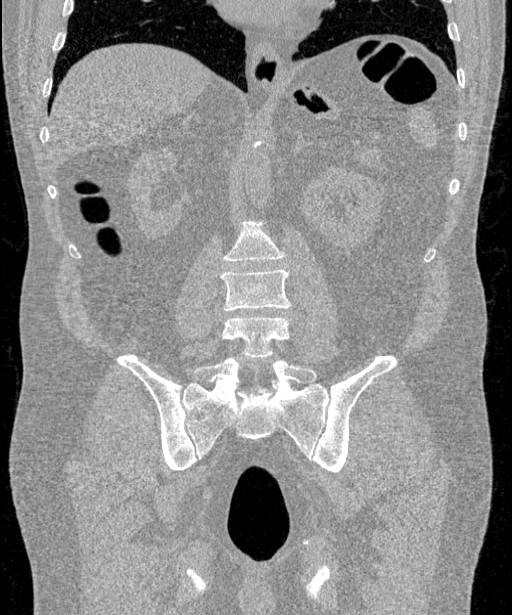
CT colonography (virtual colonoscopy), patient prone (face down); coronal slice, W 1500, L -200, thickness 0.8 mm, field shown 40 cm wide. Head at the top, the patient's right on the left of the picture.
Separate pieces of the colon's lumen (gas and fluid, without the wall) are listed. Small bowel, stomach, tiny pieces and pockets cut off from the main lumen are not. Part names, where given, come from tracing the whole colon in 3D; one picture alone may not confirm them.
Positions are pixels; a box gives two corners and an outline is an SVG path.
Colon lumen: 7 pieces.
1. Ascending colon near the right colic (hepatic) flexure, on the patient's right: x1=76 y1=182 x2=98 y2=192; 0.8 cm wide; no fluid.
2. Ascending colon near the right colic (hepatic) flexure, on the patient's right: x1=81 y1=197 x2=108 y2=222; 1.9 cm wide; gas-filled, no fluid.
3. Ascending colon, on the patient's right: x1=98 y1=228 x2=119 y2=254; 1.4 cm wide; no fluid.
4. Rectum, near the midline: x1=228 y1=467 x2=288 y2=560; 4.7 cm wide; filled with gas.
5. Descending colon near the splenic flexure, on the patient's left: x1=357 y1=41 x2=378 y2=58; 0.7 cm wide; gas-filled, no fluid.
6. Descending colon near the splenic flexure, on the patient's left: outline M391 43L400 47L403 50V53L399 56L394 66L378 81L369 79L362 69L365 63Z; 1.7 cm wide; gas-filled, no fluid.
7. Descending colon, on the patient's left: x1=385 y1=57 x2=435 y2=103; 3.0 cm wide; gas-filled, no fluid.